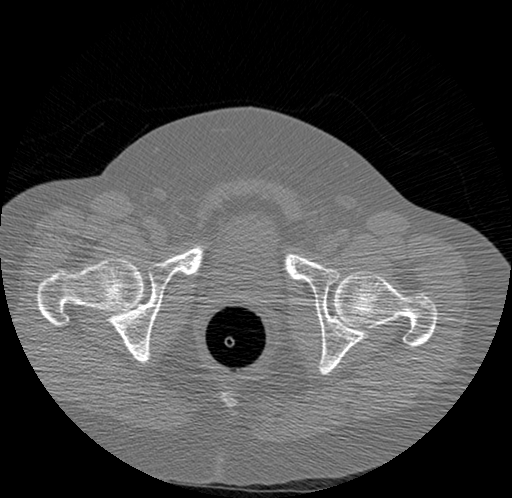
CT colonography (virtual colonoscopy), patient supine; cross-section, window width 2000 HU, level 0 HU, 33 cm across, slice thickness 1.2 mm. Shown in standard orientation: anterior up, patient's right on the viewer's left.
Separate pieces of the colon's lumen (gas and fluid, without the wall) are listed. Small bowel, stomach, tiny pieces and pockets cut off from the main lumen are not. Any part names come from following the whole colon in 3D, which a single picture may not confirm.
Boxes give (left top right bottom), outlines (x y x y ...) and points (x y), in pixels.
The slice lies about 13 cm below the iliac crests. One piece of colon lumen.
1. Rectum, near the midline: (206 307 264 366); 3.5 cm wide; filled with gas.